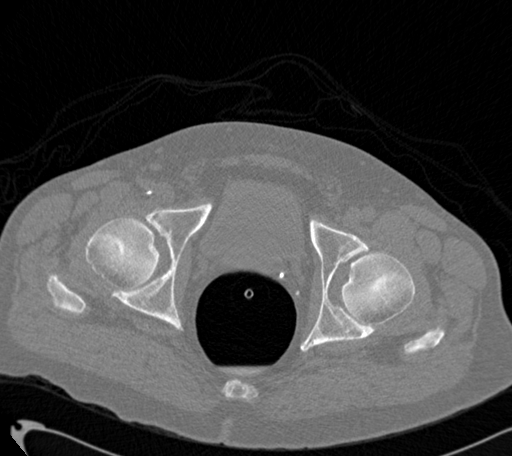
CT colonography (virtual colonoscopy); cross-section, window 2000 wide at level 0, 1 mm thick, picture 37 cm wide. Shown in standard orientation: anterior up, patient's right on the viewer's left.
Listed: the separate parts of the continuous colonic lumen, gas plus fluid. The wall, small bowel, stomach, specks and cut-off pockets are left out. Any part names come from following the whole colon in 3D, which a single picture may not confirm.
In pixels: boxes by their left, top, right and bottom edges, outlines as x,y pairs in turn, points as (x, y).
The fluid lies against the posterior wall of the bowel, so the patient is supine.
The slice lies about 15 cm below the iliac crests. Colon lumen: one piece.
1. Rectum, near the midline: (l=196, t=273, r=295, b=374); 7.0 cm wide; fluid fills about 5%, near 130 HU, up to 7 mm deep, fluid at (l=217, t=365, r=266, b=374).